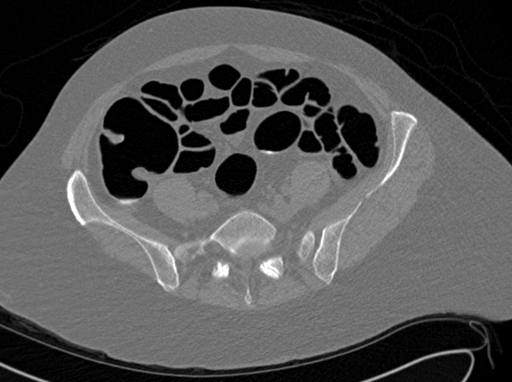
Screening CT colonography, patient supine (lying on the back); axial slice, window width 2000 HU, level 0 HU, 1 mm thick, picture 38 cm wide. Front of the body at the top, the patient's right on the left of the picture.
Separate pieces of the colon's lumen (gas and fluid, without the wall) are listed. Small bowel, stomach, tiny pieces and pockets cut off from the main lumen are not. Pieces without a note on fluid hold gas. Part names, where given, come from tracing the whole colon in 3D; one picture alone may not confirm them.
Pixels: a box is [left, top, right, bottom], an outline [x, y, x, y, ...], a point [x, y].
Height: about 4 cm below the iliac crests. The open lumen of the colon shows in 4 places.
| Part | Side | Place | Width | Content |
| --- | --- | --- | --- | --- |
| cecum | on the patient's right | outline [123, 98, 136, 100, 168, 124, 177, 140, 176, 152, 164, 171, 148, 170, 141, 165, 130, 170, 135, 180, 146, 183, 146, 189, 137, 201, 129, 204, 119, 202, 120, 196, 112, 194, 106, 185, 100, 144, 101, 135, 112, 145, 125, 139, 123, 133, 104, 127, 107, 112] | 3.7 cm | a little fluid, contrast-tagged, about 360 HU, up to 6 mm deep, fluid at [117, 197, 138, 204] |
| sigmoid colon | near the midline | [215, 154, 255, 194] | 2.6 cm | gas |
| sigmoid colon | near the midline | [254, 111, 300, 150] | 2.6 cm | gas, with bright residue at its wall |
| sigmoid-descending junction | on the patient's left | outline [344, 106, 353, 107, 359, 113, 365, 113, 372, 119, 376, 137, 373, 145, 377, 148, 377, 157, 371, 166, 365, 165, 359, 159, 342, 134, 341, 129, 344, 122, 339, 123, 338, 115, 340, 109] | 2.4 cm | gas |